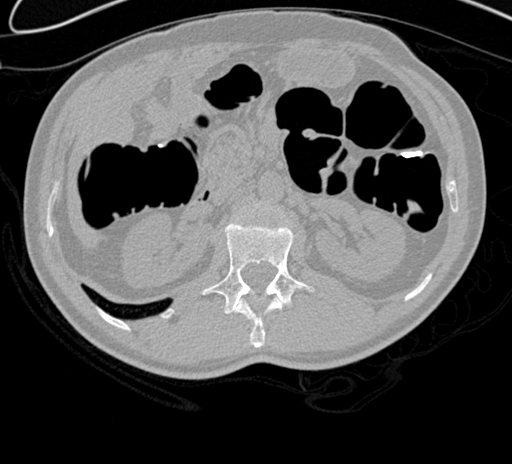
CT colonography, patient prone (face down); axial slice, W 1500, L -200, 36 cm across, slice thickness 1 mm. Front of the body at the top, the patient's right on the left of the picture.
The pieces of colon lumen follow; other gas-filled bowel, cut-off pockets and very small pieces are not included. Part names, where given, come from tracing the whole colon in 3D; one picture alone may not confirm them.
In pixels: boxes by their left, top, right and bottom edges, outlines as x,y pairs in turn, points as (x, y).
The slice lies about 11 cm above the top of the iliac crests. Colon lumen: 6 pieces.
| Part | Side | Place | Width | Content |
| --- | --- | --- | --- | --- |
| transverse colon running into the hepatic flexure | on the patient's right | (l=78, t=141, r=197, b=228) | 4.3 cm | gas-filled, no fluid |
| transverse colon | near the midline | (l=205, t=65, r=261, b=108) | 2.2 cm | no fluid |
| sigmoid colon | on the patient's left | (l=276, t=88, r=341, b=192) | 2.9 cm | no fluid |
| sigmoid colon | on the patient's left | (l=327, t=171, r=345, b=194) | 1.2 cm | no fluid |
| transverse colon near the left colic (splenic) flexure | on the patient's left | (l=346, t=81, r=424, b=148) | 3.8 cm | gas only |
| descending colon near the left colic (splenic) flexure | on the patient's left | outline (415,151,423,153,422,159,433,155,440,172,441,211,435,224,425,231,408,223,412,214,424,213,415,200,407,198,407,209,399,215,395,201,390,211,376,205,375,196,371,203,367,202,354,190,356,172,365,158,374,160,372,174,377,176,383,155,398,157,403,152) | 3.3 cm | under 5% fluid, contrast-tagged, about 1880 HU, up to 6 mm deep, fluid at (l=401, t=151, r=423, b=158) |